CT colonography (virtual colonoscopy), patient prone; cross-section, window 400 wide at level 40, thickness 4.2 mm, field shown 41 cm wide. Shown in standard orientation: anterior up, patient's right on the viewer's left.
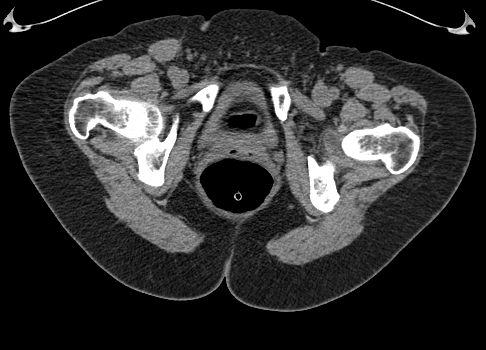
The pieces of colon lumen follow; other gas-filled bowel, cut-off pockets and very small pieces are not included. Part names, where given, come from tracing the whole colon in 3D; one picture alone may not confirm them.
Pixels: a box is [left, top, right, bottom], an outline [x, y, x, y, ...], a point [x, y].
The slice lies about 17 cm below the iliac crests. Colon lumen: one piece.
1. Rectum, near the midline: [202, 160, 271, 210]; 4.0 cm wide; gas-filled, no fluid.